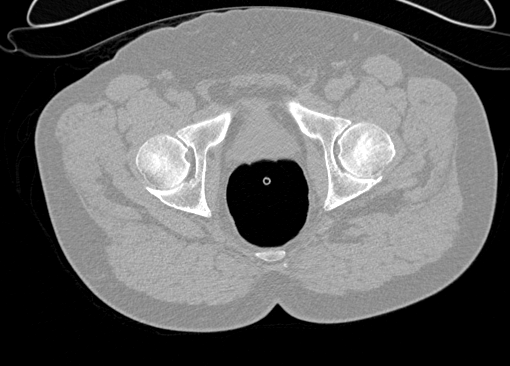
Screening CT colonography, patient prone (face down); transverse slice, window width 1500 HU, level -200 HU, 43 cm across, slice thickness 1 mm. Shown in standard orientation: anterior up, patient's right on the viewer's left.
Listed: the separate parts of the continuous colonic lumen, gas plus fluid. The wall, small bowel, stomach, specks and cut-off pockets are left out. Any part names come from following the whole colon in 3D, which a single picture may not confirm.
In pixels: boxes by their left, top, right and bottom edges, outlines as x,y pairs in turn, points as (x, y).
The slice lies about 14 cm below the iliac crests. The open lumen of the colon shows in one place.
| Part | Side | Place | Width | Content |
| --- | --- | --- | --- | --- |
| rectum | near the midline | (l=227, t=160, r=308, b=246) | 6.6 cm | gas-filled, no fluid |
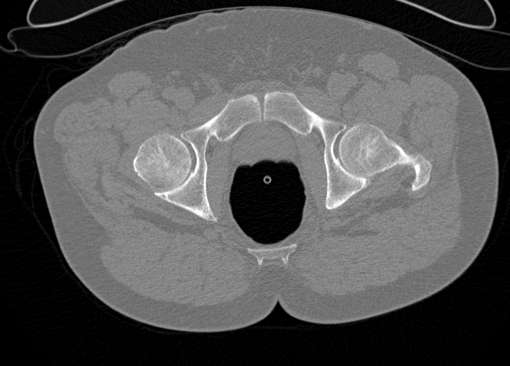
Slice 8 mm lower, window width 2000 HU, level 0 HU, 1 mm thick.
One piece of colon lumen.
| Part | Side | Place | Width | Content |
| --- | --- | --- | --- | --- |
| rectum | near the midline | (l=230, t=161, r=304, b=243) | 6.2 cm | no fluid |
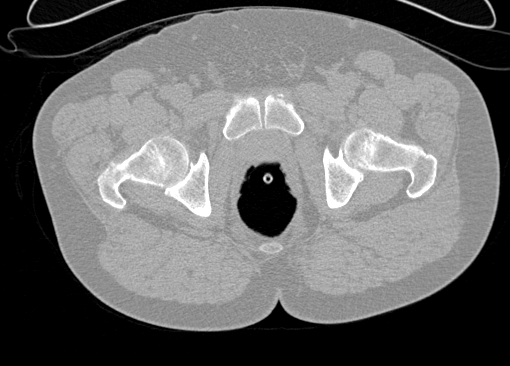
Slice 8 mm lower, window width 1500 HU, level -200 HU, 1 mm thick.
Colon lumen: one piece.
| Part | Side | Place | Width | Content |
| --- | --- | --- | --- | --- |
| rectum | near the midline | (l=238, t=164, r=295, b=236) | 4.5 cm | no fluid |